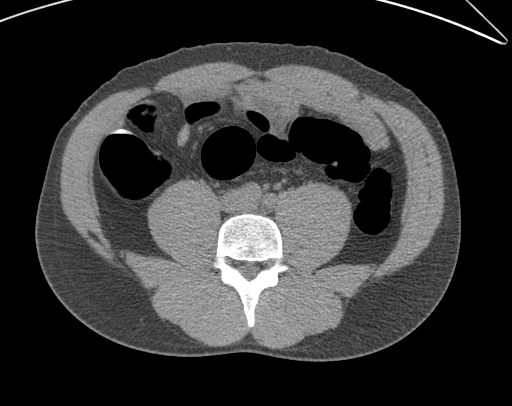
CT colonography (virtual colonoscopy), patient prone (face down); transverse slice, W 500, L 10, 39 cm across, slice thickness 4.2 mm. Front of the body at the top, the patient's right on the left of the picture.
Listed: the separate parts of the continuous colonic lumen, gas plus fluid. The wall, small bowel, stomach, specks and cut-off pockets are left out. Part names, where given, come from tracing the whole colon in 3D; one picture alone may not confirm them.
In pixels: boxes by their left, top, right and bottom edges, outlines as x,y pairs in turn, points as (x, y).
Level: at the top of the iliac crests. Colon lumen: 4 pieces.
1. Cecum, on the patient's right: (l=101, t=135, r=166, b=196); 3.5 cm wide; gas only.
2. Sigmoid colon, near the midline: (l=203, t=128, r=254, b=178); 3.5 cm wide; filled with gas.
3. Sigmoid colon, on the patient's left: outline (299,119,330,122,356,134,362,148,368,152,363,166,365,171,355,178,330,175,329,168,336,171,340,169,337,158,328,162,318,161,303,152,306,146,304,142,300,142,298,147,294,145,291,129); 2.9 cm wide; no fluid.
4. Descending colon near the sigmoid colon, on the patient's left: (l=355, t=172, r=390, b=232); 2.2 cm wide; gas-filled, no fluid.